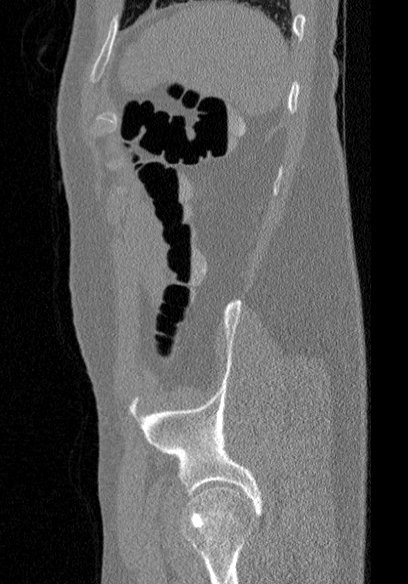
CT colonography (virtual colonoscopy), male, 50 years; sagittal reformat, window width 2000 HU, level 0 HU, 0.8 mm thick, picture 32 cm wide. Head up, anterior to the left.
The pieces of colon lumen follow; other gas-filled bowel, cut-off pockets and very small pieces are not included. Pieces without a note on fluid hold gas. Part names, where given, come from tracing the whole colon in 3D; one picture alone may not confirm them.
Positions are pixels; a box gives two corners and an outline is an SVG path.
Position: supine (lying on the back), as the fluid layers on the back side.
The plane lies 11 cm left of the midline. 5 separate pieces of colon lumen.
1. Loop of colon: outline M208 97L221 100L224 106L230 105L243 116L245 131L232 136L235 147L228 153L214 156L206 149L205 156L199 155L195 163H184L182 157L172 163L166 160L163 149L156 154L141 146L147 131L144 124L130 139L122 135L128 103L136 101L140 106L149 101L155 114L166 113L169 124L173 117L181 116L190 142L197 134L194 126L201 120L198 115L208 113L198 110L201 100Z; 2.9 cm wide; fluid fills about 10%, tagged bright, near 210 HU, up to 16 mm deep, fluid at x1=225 y1=105 x2=245 y2=152.
2. Loop of colon: outline M149 163L173 169L193 187L192 197L186 202L191 214L186 220L179 221L189 230L192 228L195 236L188 243L205 257L207 269L199 283L177 279L178 274L169 265L171 246L164 238L165 226L156 214L154 199L139 177V171Z; 2.9 cm wide; 30% of it is fluid, contrast-tagged, about 220 HU, up to 16 mm deep, fluid at x1=176 y1=175 x2=193 y2=220, x1=189 y1=228 x2=195 y2=241 and x1=187 y1=244 x2=207 y2=283.
3. Loop of colon: outline M172 285L194 287L193 302L191 304L187 302L182 307V319L180 318L172 325L175 328L172 335L168 336L171 341L170 345L166 349V353H162L159 347L160 342L156 335L166 338L168 336L163 331L157 329V318L159 315L166 317L160 308L162 303H166L164 299L166 288Z; 1.8 cm wide; 10% of it is fluid, about 150 HU, up to 7 mm deep, fluid at x1=186 y1=286 x2=194 y2=304.
4. Loop of colon: x1=169 y1=85 x2=182 y2=98; 0.8 cm wide.
5. Loop of colon: x1=182 y1=91 x2=198 y2=107; 1.1 cm wide.